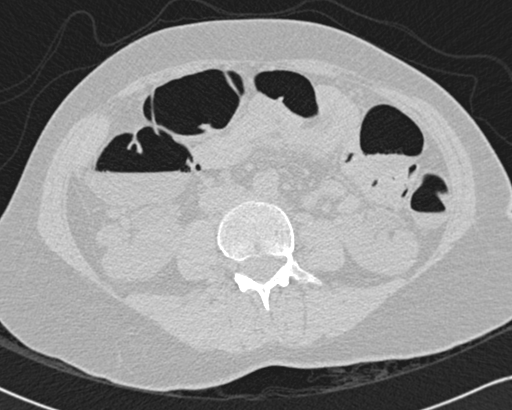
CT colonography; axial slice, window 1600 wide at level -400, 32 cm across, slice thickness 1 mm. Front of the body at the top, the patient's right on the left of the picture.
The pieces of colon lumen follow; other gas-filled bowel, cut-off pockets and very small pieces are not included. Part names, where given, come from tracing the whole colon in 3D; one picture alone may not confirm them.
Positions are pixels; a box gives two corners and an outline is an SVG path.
Position: supine (face up), as the fluid layers on the back side.
Height: about 3 cm above the top of the iliac crests. Colon lumen: 5 pieces.
Ascending colon, on the patient's right, at x1=89 y1=127 x2=191 y2=211: 3.7 cm wide, fluid fills about 55%, not tagged, about 20 HU, up to 27 mm deep, fluid at x1=89 y1=169 x2=189 y2=211. Transverse colon near the hepatic flexure, on the patient's right, at x1=153 y1=70 x2=238 y2=134: 3.3 cm wide, gas-filled, no fluid. Transverse colon near the hepatic flexure, near the midline, at x1=229 y1=72 x2=243 y2=93: 0.5 cm wide, no fluid. Transverse colon, on the patient's left, at x1=360 y1=105 x2=422 y2=155: 2.9 cm wide, gas-filled, no fluid. Descending colon, on the patient's left, at x1=411 y1=175 x2=445 y2=229: 1.9 cm wide, fluid fills about 35%, not tagged, about 20 HU, up to 12 mm deep, fluid at x1=413 y1=210 x2=445 y2=229.